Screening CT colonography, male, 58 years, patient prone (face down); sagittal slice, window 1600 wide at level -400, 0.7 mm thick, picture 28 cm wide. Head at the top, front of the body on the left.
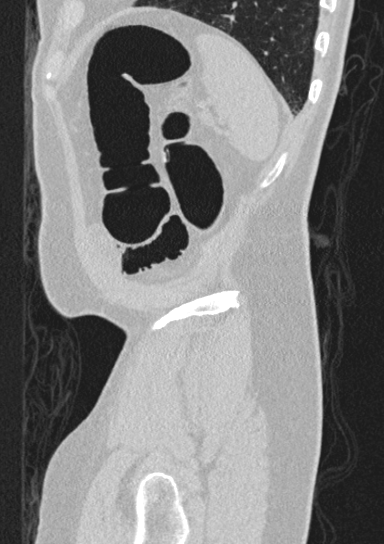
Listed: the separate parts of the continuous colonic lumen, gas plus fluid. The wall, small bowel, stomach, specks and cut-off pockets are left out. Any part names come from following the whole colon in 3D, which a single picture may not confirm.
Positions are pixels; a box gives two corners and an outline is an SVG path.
The plane lies 12 cm left of the midline. 3 separate pieces of colon lumen.
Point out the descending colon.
x1=162 y1=113 x2=188 y2=138, 1.7 cm wide, gas only; x1=166 y1=142 x2=222 y2=228, 3.5 cm wide, gas-filled, no fluid.
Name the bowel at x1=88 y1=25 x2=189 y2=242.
Splenic flexure running into the transverse colon, 4.2 cm wide, gas-filled, no fluid.